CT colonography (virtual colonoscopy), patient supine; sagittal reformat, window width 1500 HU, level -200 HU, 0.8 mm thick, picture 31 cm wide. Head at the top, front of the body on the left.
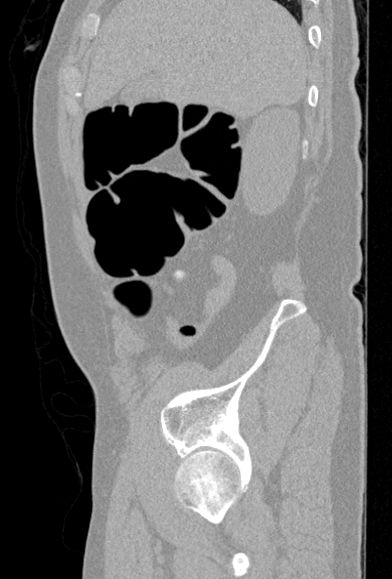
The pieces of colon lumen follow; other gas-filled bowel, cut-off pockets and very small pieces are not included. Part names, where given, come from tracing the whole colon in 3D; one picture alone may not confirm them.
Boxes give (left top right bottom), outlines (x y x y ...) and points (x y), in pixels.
The plane lies 9 cm right of the midline. 5 separate pieces of colon lumen.
1. Transverse colon running into the hepatic flexure: (83 102 177 190); 4.5 cm wide; gas only.
2. Stretch from the ascending colon to the cecum: outline (139 170 193 180 224 205 224 211 216 216 208 208 209 224 196 229 173 207 174 220 183 236 180 248 172 255 164 255 163 263 153 274 141 275 131 267 132 275 113 276 97 260 87 210 92 198 102 190 118 205 121 199 111 185 125 174); 5.4 cm wide; gas-filled, no fluid.
3. Cecum: (114 281 150 315); 2.2 cm wide; gas-filled, no fluid.
4. Ascending colon near the hepatic flexure: outline (216 113 233 119 227 127 236 130 237 140 229 147 240 149 236 188 231 198 203 179 202 177 211 175 204 170 192 168 181 149 182 140 202 129); 3.3 cm wide; filled with gas.
5. Hepatic flexure: (183 105 207 129); 1.4 cm wide; no fluid.